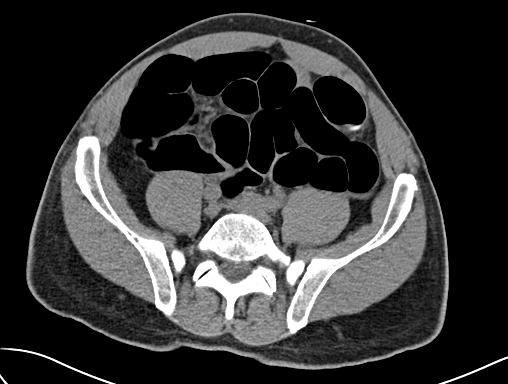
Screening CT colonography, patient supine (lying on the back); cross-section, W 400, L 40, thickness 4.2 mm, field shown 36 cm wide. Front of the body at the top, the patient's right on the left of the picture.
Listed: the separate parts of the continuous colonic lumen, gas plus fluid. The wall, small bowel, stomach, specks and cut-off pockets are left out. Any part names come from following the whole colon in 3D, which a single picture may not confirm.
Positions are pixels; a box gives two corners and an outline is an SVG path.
Level: about 4 cm below the top of the iliac crests. 5 separate pieces of colon lumen.
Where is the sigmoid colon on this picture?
Near the midline, x1=223 y1=181 x2=239 y2=193, 0.8 cm wide, no fluid; near the midline, x1=239 y1=170 x2=261 y2=184, 0.8 cm wide, filled with gas; near the midline, x1=250 y1=111 x2=273 y2=172, 1.5 cm wide, filled with gas.
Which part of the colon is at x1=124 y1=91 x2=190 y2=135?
Cecum, 2.8 cm wide, no fluid.
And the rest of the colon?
Junction of the sigmoid and descending colon, on the patient's left, x1=314 y1=77 x2=364 y2=122, 2.5 cm wide, gas only.